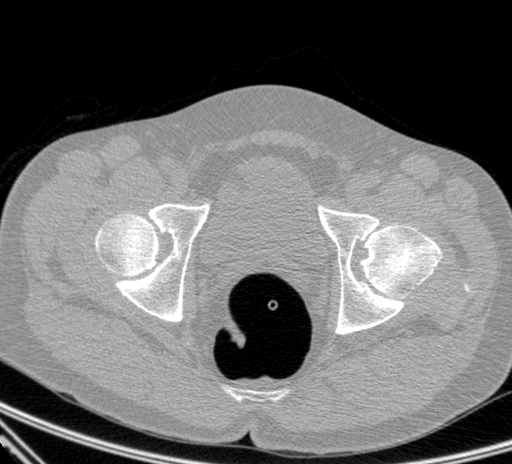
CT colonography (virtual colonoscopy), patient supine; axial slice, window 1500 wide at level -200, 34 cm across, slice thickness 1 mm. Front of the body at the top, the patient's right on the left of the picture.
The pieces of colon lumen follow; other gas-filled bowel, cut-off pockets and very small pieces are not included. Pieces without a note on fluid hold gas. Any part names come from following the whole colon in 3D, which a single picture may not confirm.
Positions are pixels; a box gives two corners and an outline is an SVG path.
Height: about 14 cm below the top of the iliac crests. Colon lumen: one piece.
1. Rectum, near the midline: x1=214 y1=274 x2=310 y2=378; 4.4 cm wide.
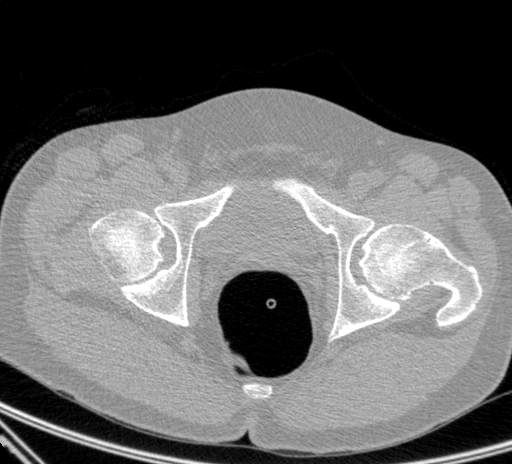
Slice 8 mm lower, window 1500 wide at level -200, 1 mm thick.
Colon lumen: one piece.
1. Rectum, near the midline: x1=219 y1=272 x2=311 y2=376; 5.7 cm wide.
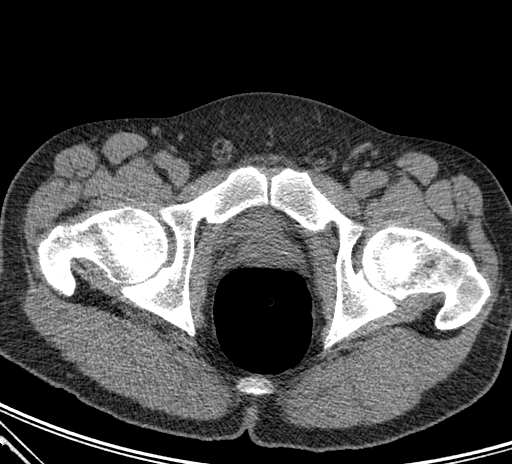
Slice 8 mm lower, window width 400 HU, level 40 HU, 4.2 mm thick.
One piece of colon lumen.
1. Rectum, near the midline: x1=215 y1=270 x2=310 y2=371; 6.2 cm wide.